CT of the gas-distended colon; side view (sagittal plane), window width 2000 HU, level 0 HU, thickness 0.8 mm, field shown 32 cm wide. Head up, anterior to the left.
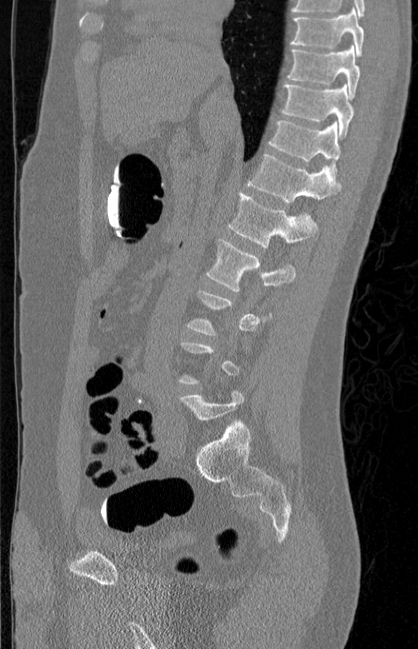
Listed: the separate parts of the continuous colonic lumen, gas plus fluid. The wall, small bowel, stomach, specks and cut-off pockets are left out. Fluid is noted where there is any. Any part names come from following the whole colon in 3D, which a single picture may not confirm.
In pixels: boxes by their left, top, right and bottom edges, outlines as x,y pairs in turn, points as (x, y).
The fluid lies against the front wall of the bowel, so the patient is prone (face down).
The plane lies 2 cm right of the midline. The open lumen of the colon shows in 4 places.
Loop of colon at (l=101, t=478, r=193, b=531): 3.0 cm wide, fluid fills about 5%, contrast-tagged, about 1040 HU, up to 5 mm deep, fluid at (l=101, t=499, r=107, b=522). Loop of colon at (l=107, t=154, r=163, b=238): 3.6 cm wide, 20% of it is fluid, tagged bright, near 1180 HU, up to 14 mm deep, fluid at (l=107, t=164, r=124, b=236). Rectum at (l=178, t=559, r=197, b=572): 0.8 cm wide. Rectum at (l=218, t=530, r=235, b=551): 1.1 cm wide.